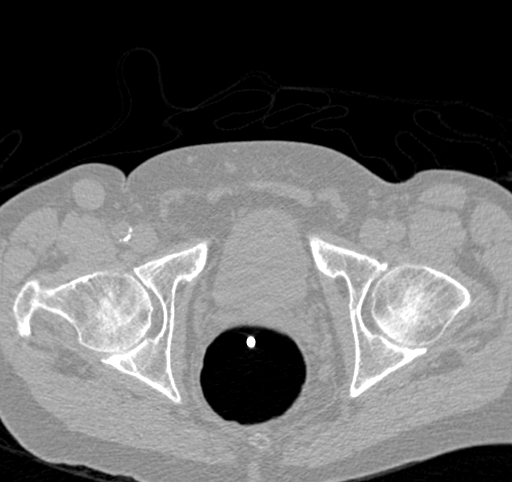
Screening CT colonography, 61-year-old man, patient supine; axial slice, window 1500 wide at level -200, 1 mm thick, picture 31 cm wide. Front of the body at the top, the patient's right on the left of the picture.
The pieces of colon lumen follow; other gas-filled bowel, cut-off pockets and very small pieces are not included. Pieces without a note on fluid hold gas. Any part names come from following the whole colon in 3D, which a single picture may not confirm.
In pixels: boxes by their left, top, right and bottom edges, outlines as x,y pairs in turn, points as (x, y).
Level: about 16 cm below the top of the iliac crests. Colon lumen: one piece.
1. Rectum, near the midline: (l=201, t=327, r=304, b=423); 5.7 cm wide; gas, with bright residue at its wall.